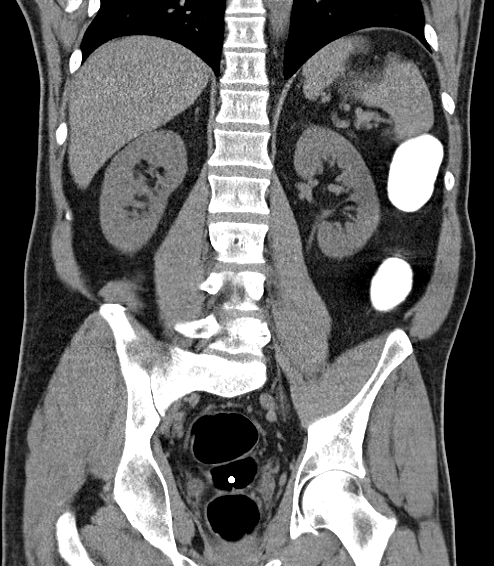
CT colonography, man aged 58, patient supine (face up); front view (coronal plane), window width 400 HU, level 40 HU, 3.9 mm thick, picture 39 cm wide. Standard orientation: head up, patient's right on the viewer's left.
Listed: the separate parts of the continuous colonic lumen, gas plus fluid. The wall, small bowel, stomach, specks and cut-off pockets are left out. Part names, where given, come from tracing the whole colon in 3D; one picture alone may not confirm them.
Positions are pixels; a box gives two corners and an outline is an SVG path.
5 separate pieces of colon lumen.
1. Upper rectum or lowest sigmoid colon: x1=195 y1=415 x2=256 y2=462; 3.4 cm wide; gas only.
2. Rectum: x1=209 y1=496 x2=256 y2=535; 2.8 cm wide; gas-filled, no fluid.
3. Rectum, near the midline: x1=213 y1=461 x2=253 y2=486; 1.5 cm wide; gas, with bright residue at its wall.
4. Descending colon, on the patient's left: x1=371 y1=258 x2=410 y2=308; 2.8 cm wide; filled with fluid, contrast-tagged, about 800 HU.
5. Descending colon, on the patient's left: x1=388 y1=136 x2=442 y2=210; 3.5 cm wide; fluid-filled, almost no gas, tagged (800 HU).